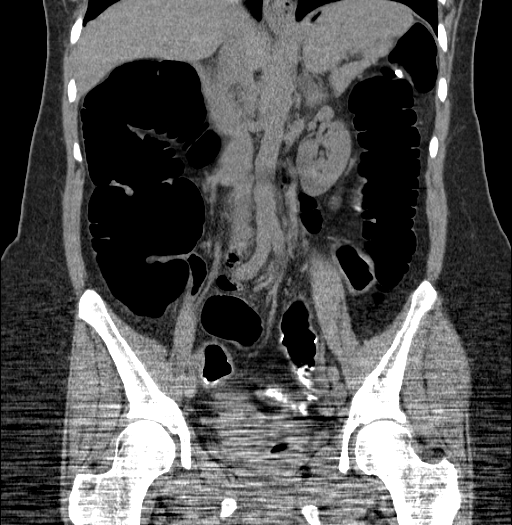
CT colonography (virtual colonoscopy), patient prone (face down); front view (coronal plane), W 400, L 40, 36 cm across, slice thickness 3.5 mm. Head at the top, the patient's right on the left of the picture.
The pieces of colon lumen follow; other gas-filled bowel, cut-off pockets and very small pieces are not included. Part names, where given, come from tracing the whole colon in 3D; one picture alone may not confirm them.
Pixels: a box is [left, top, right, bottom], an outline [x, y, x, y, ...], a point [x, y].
Colon lumen: 8 pieces.
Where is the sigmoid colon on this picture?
Near the midline, [203, 297, 259, 342], 2.8 cm wide, no fluid; on the patient's right, [204, 346, 229, 378], 1.4 cm wide, gas-filled; some tagged residue lies along the wall.
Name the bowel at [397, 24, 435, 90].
Splenic flexure, 2.5 cm wide, gas-filled, no fluid.
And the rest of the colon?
Stretch from the right colic (hepatic) flexure to the cecum, on the patient's right, [82, 61, 204, 313], 4.8 cm wide, gas-filled, no fluid.
Transverse colon near the right colic (hepatic) flexure, on the patient's right, [189, 133, 217, 165], 1.6 cm wide, gas only.
Junction of the sigmoid and descending colon, on the patient's left, outline [294, 305, 302, 307, 306, 323, 304, 328, 313, 336, 313, 353, 308, 356, 312, 368, 304, 369, 304, 374, 299, 373, 301, 364, 297, 362, 295, 356, 289, 350, 289, 346, 283, 342, 285, 337, 282, 327, 284, 315], 1.8 cm wide, gas, with bright residue at its wall.
Descending colon, on the patient's left, outline [345, 249, 352, 251, 354, 255, 364, 263, 366, 271, 369, 274, 369, 277, 365, 284, 359, 288, 353, 284, 342, 265, 340, 254], 1.4 cm wide, filled with gas.
Transverse colon, on the patient's left, [350, 80, 418, 286], 3.1 cm wide, filled with gas.